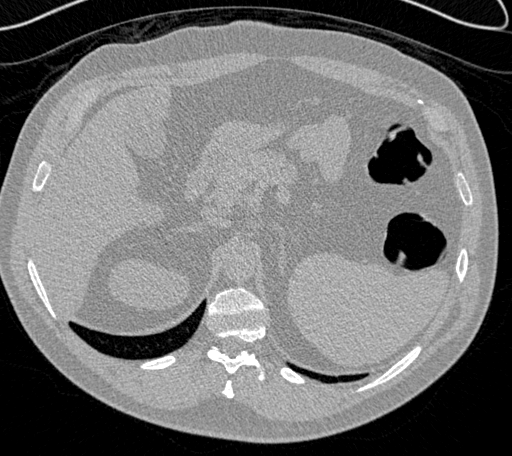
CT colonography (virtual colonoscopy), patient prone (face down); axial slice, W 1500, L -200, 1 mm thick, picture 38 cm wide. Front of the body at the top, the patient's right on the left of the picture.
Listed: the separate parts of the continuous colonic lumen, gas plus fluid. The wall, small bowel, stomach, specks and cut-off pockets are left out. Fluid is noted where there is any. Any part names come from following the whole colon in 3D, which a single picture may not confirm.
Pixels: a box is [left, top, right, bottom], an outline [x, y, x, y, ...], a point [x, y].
The slice lies about 15 cm above the iliac crests. 2 separate pieces of colon lumen.
Transverse colon near the splenic flexure, on the patient's left, at outline [407, 130, 412, 130, 415, 138, 430, 153, 429, 163, 424, 160, 419, 151, 416, 154, 416, 160, 424, 168, 424, 172, 414, 180, 404, 176, 401, 183, 376, 181, 369, 173, 369, 162, 372, 158, 379, 157, 377, 152, 386, 139, 391, 142, 399, 132]: 2.8 cm wide. Descending colon near the splenic flexure, on the patient's left, at [384, 213, 445, 269]: 3.0 cm wide.